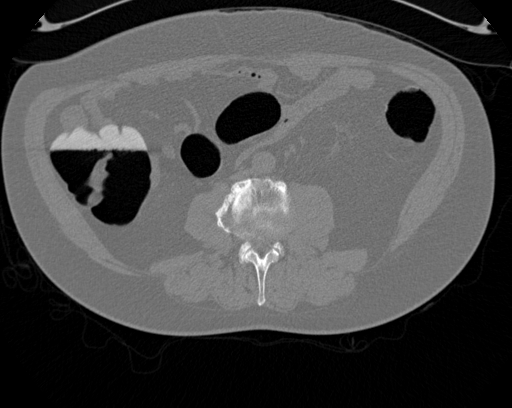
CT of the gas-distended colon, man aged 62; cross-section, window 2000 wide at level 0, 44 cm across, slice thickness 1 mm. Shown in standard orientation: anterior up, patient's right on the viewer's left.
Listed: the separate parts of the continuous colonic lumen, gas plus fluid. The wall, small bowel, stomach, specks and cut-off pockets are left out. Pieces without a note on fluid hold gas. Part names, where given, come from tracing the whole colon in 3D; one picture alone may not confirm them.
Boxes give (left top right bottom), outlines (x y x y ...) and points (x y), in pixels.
Position: prone (face down), as the fluid layers on the front side.
The slice lies about 3 cm above the iliac crests. 4 separate pieces of colon lumen.
1. Loop of colon, on the patient's right: outline (107 125 137 130 143 138 150 167 149 186 136 213 119 224 105 222 92 211 104 198 104 183 110 174 106 167 114 158 111 150 105 150 96 160 83 183 91 188 85 203 69 190 51 158 50 146 57 136 79 127 96 133); 3.9 cm wide; about 30% fluid, tagged bright, near 420 HU, up to 24 mm deep, fluid at (50 125 146 152).
2. Loop of colon, on the patient's right: (181 134 219 176); 2.9 cm wide.
3. Loop of colon, near the midline: (216 92 279 143); 3.4 cm wide.
4. Loop of colon, on the patient's left: (386 90 434 141); 3.7 cm wide.